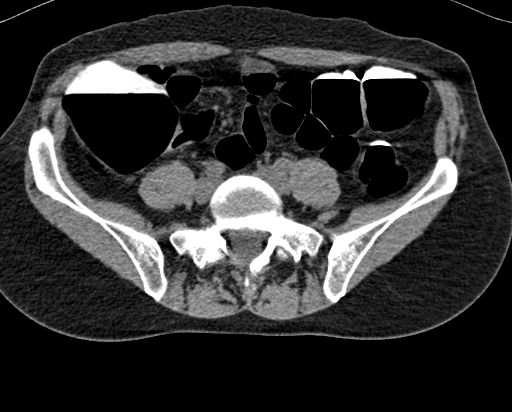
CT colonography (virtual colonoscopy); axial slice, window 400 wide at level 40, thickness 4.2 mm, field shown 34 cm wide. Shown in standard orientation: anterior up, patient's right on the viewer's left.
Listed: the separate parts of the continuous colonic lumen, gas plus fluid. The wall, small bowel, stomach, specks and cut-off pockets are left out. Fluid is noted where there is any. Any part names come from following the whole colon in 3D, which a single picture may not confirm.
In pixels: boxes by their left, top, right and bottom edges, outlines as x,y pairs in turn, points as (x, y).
Position: prone, as the fluid layers on the anterior side.
Level: about 3 cm below the top of the iliac crests. Colon lumen: 4 pieces.
Cecum near the ascending colon, on the patient's right, at (l=64, t=63, r=172, b=171): 5.8 cm wide, about 25% fluid, tagged bright, near 320 HU, up to 22 mm deep, fluid at (l=64, t=63, r=160, b=96). Transverse colon, on the patient's left, at (l=313, t=71, r=360, b=133): 2.9 cm wide, fluid fills about 10%, tagged (720 HU), up to 7 mm deep, fluid at (l=320, t=71, r=360, b=81). Junction of the sigmoid and descending colon, on the patient's left, at outline (373,147,389,148,391,151,389,161,394,171,396,172,401,169,404,171,404,180,400,185,383,192,376,192,374,188,376,182,373,176,366,171,363,176,362,175,362,168,368,150): 1.6 cm wide, gas, with bright residue at its wall. Transverse colon, on the patient's left, at (l=364, t=68, r=425, b=129): 3.4 cm wide, 15% of it is fluid, contrast-tagged, about 810 HU, up to 10 mm deep, fluid at (l=364, t=68, r=414, b=82).